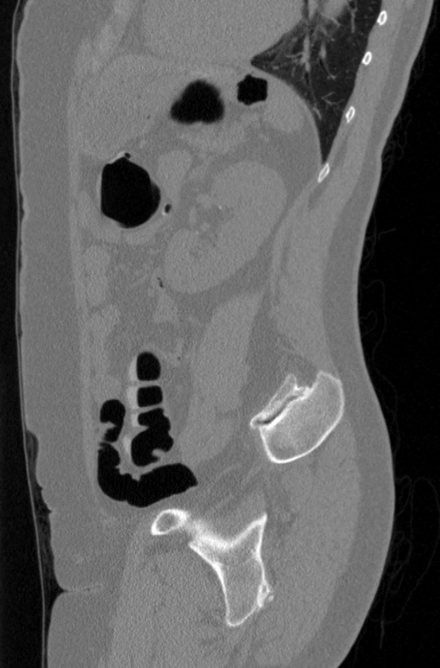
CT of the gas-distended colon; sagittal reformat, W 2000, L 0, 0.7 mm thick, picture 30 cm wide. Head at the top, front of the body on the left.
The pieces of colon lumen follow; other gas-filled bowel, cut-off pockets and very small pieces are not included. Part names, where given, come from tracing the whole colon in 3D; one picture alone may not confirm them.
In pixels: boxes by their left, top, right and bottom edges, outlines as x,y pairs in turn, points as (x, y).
Position: prone (face down), as the fluid layers on the anterior side.
The plane lies 5 cm left of the midline. Colon lumen: 5 pieces.
| Part | Place | Width | Content |
| --- | --- | --- | --- |
| transverse colon | (l=96, t=158, r=158, b=226) | 3.5 cm | 5% of it is fluid, up to 5 mm deep, fluid at (l=96, t=184, r=102, b=207) |
| sigmoid colon | outline (154,409,161,409,163,417,168,422,167,434,171,439,171,445,167,450,158,446,154,447,150,453,156,459,146,464,137,464,132,456,130,461,127,458,122,441,125,437,135,438,149,427,147,424,132,425,132,416,135,413,143,414) | 1.8 cm | about 15% fluid, tagged bright, near 230 HU, up to 9 mm deep, fluid at (l=132, t=413, r=140, b=426) and (l=122, t=437, r=134, b=461) |
| sigmoid colon | (l=126, t=387, r=161, b=407) | 1.3 cm | 40% of it is fluid, tagged bright, near 260 HU, up to 10 mm deep, fluid at (l=126, t=387, r=140, b=407) |
| sigmoid colon | (l=127, t=354, r=159, b=381) | 1.6 cm | 30% of it is fluid, contrast-tagged, about 220 HU, up to 9 mm deep, fluid at (l=127, t=357, r=139, b=381) |
| descending colon running into the left colic (splenic) flexure | (l=172, t=83, r=221, b=121) | 2.2 cm | gas only |